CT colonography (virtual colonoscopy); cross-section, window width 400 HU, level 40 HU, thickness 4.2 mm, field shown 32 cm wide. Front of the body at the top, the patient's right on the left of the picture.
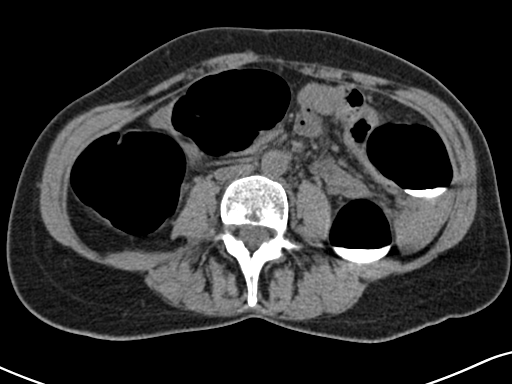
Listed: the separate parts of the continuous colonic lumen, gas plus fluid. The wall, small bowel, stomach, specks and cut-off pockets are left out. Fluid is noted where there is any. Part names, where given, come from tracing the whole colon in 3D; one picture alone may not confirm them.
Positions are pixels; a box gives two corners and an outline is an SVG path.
Patient supine (lying on the back): fluid settles along the back wall.
The slice lies about 3 cm above the iliac crests. The open lumen of the colon shows in 4 places.
1. Colon, on the patient's right: x1=72 y1=134 x2=183 y2=233; 4.7 cm wide.
2. Colon, near the midline: x1=173 y1=71 x2=288 y2=152; 4.0 cm wide.
3. Colon, on the patient's left: x1=332 y1=206 x2=388 y2=262; 2.8 cm wide; fluid fills about 30%, tagged bright, near 980 HU, up to 12 mm deep, fluid at x1=334 y1=243 x2=388 y2=262.
4. Colon, on the patient's left: x1=368 y1=125 x2=450 y2=195; 3.5 cm wide; fluid fills about 5%, contrast-tagged, about 710 HU, up to 7 mm deep, fluid at x1=405 y1=185 x2=446 y2=195.